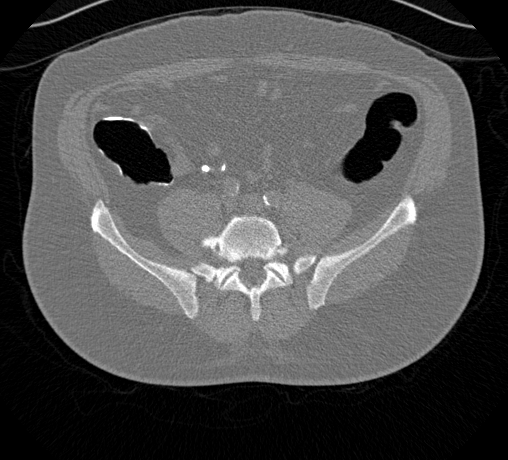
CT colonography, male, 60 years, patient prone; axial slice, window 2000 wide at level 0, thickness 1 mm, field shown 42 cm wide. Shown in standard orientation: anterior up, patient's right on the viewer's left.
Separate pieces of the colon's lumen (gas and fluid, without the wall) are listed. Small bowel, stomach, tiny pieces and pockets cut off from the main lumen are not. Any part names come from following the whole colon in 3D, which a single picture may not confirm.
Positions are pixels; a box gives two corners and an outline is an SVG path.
Height: about 2 cm below the top of the iliac crests. 2 separate pieces of colon lumen.
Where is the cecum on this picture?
On the patient's right, outline M107 117L130 118L148 135L154 147L165 154L172 177L168 182H137L98 146L94 129L98 122Z, 3.5 cm wide, gas, with bright residue at its wall.
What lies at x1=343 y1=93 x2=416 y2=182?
Sigmoid colon, 2.9 cm wide, gas-filled, no fluid.
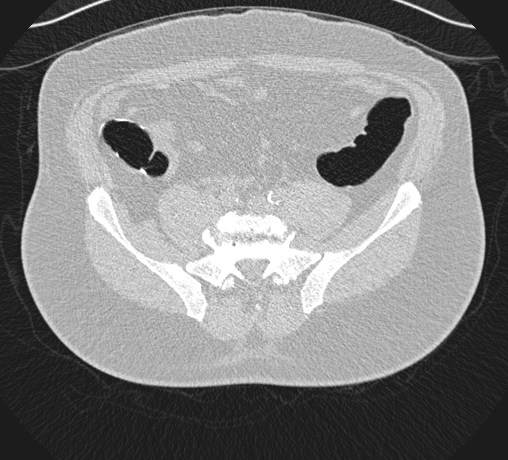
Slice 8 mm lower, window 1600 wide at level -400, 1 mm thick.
Colon lumen: 2 pieces.
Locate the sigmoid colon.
On the patient's left, outline M385 98L406 99L410 112L392 151L360 183L337 185L325 179L317 168V160L327 153L354 148L356 138L367 134L365 127L370 111Z, 3.1 cm wide, filled with gas.
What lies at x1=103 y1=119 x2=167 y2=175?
Cecum, 2.8 cm wide, gas-filled; some tagged residue lies along the wall.
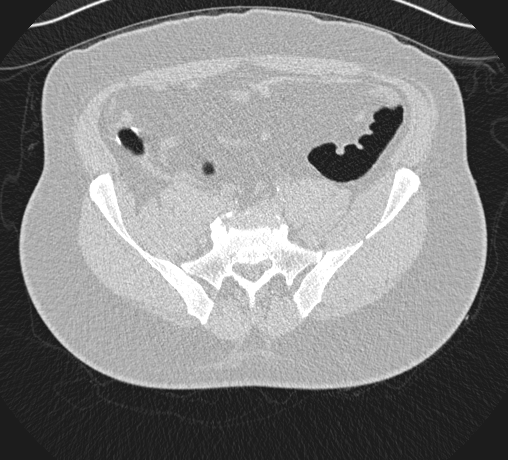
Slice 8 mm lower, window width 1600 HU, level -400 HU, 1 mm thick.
Colon lumen: 2 pieces.
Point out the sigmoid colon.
On the patient's left, outline M397 107L402 109L400 123L371 166L356 178L337 181L324 175L308 159L312 150L328 143L334 145V152L339 156L346 152L345 147L348 145L362 150L364 146L359 139L374 133L370 126L376 121L375 113L384 108L394 110Z, 2.3 cm wide, filled with gas.
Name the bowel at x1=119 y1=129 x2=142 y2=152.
Cecum, 1.2 cm wide, gas-filled; some tagged residue lies along the wall.